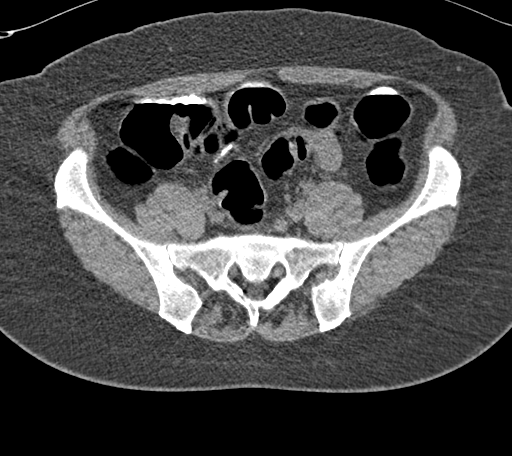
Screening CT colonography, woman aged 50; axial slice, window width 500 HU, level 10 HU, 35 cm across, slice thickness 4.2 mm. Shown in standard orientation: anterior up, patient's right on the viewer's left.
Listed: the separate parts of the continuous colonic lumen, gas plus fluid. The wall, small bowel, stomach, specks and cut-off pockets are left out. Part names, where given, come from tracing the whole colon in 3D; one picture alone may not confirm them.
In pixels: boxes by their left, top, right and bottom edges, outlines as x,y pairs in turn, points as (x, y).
The fluid lies against the front wall of the bowel, so the patient is prone (face down).
The slice lies about 4 cm below the top of the iliac crests. Colon lumen: 6 pieces.
| Part | Side | Place | Width | Content |
| --- | --- | --- | --- | --- |
| ascending colon near the cecum | on the patient's right | outline (118,150,124,151,135,161,145,166,149,171,148,175,142,179,140,178,139,180,127,180,122,177,116,171,110,161,111,155) | 1.4 cm | filled with gas |
| cecum near the ascending colon | on the patient's right | outline (192,95,203,103,207,119,195,135,190,114,180,114,175,110,171,112,167,129,181,151,181,157,172,165,157,166,135,145,122,138,123,123,139,105,139,101,171,100) | 2.9 cm | fluid fills about 10%, tagged (640 HU), up to 8 mm deep, fluid at (l=139, t=95, r=203, b=106) |
| sigmoid colon | near the midline | outline (235,162,246,163,246,168,253,174,262,195,262,199,241,208,239,212,223,205,223,201,231,193,231,186,225,185,216,192,214,190,214,180,217,175) | 1.9 cm | gas only |
| sigmoid colon | near the midline | (l=237, t=211, r=260, b=220) | 0.5 cm | no fluid |
| sigmoid colon near the descending colon | on the patient's left | (l=355, t=88, r=407, b=136) | 2.7 cm | 10% of it is fluid, tagged bright, near 720 HU, up to 6 mm deep, fluid at (l=371, t=88, r=395, b=95) |
| junction of the sigmoid and descending colon | on the patient's left | (l=367, t=141, r=402, b=183) | 2.0 cm | gas only |